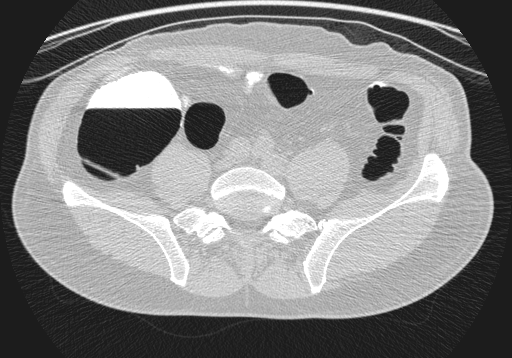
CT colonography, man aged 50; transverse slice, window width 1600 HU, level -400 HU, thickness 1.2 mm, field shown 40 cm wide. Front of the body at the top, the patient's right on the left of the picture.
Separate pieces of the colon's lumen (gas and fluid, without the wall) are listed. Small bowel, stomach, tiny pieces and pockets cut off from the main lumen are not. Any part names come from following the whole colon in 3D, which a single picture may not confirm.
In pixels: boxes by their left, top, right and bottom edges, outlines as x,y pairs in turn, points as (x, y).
The fluid lies against the anterior wall of the bowel, so the patient is prone.
The slice lies about 4 cm below the iliac crests. The open lumen of the colon shows in 7 places.
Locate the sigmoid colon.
On the patient's right, (l=184, t=103, r=224, b=148), 2.8 cm wide, filled with gas; on the patient's left, outline (276,73,288,74,299,78,311,93,308,92,304,99,299,103,285,107,273,92,268,79,272,74), 2.3 cm wide, gas-filled, no fluid; on the patient's left, (l=368, t=81, r=408, b=121), 2.3 cm wide, 5% of it is fluid, tagged (400 HU), up to 6 mm deep, fluid at (l=372, t=81, r=387, b=88); sigmoid colon near the descending colon, on the patient's left, (l=383, t=125, r=403, b=133), 0.6 cm wide, gas-filled, no fluid.
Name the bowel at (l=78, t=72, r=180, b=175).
Cecum near the ascending colon, 6.7 cm wide, fluid fills about 35%, tagged (780 HU), up to 30 mm deep, fluid at (l=87, t=72, r=180, b=110).
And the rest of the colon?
Upper cecum or lowest ascending colon, on the patient's right, (l=83, t=164, r=112, b=179), 0.5 cm wide, filled with gas.
Sigmoid-descending junction, on the patient's left, outline (383,136,393,138,398,142,399,154,395,158,395,162,390,164,392,167,391,171,387,171,375,179,369,179,363,176,363,170,365,165,369,162,369,157,376,158,378,156,373,151,378,148,376,144), 1.7 cm wide, gas-filled, no fluid.